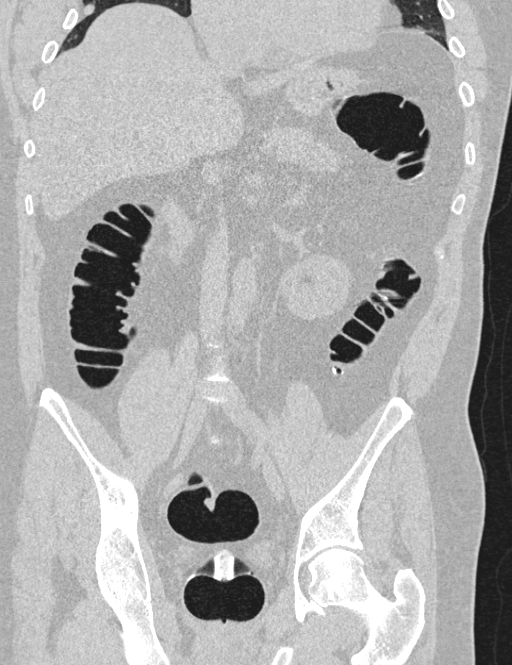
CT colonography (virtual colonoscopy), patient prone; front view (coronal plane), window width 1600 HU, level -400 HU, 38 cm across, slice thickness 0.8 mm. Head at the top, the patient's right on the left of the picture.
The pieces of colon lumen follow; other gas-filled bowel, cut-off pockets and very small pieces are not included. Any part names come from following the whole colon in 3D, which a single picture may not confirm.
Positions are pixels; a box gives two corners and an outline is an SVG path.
13 separate pieces of colon lumen.
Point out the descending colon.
On the patient's left, x1=330 y1=335 x2=361 y2=362, 1.5 cm wide, gas only; on the patient's left, outline M352 319H354L373 334L371 341L363 343L343 331V328L346 323Z, 1.2 cm wide, gas-filled, no fluid; on the patient's left, outline M366 302H369L373 306V308L383 317L382 324L377 330L366 324L362 319L355 315V312L358 307Z, 1.3 cm wide, filled with gas; on the patient's left, outline M400 260L413 271L407 275V280L409 281L419 278V284L416 291L406 299L402 306H396L389 299H402L404 297L394 289L384 286L378 288L376 284L385 277L388 271L393 269L394 267L391 263Z, 1.6 cm wide, gas only; descending colon running into the splenic flexure, on the patient's left, x1=398 y1=163 x2=421 y2=178, 0.9 cm wide, gas-filled, no fluid.
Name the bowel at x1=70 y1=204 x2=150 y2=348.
Stretch from the right colic (hepatic) flexure to the upper cecum or lowest ascending colon, 3.6 cm wide, no fluid.
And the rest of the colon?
Cecum near the ascending colon, on the patient's right, x1=75 y1=350 x2=121 y2=365, 1.0 cm wide, gas only.
Cecum near the ascending colon, on the patient's right, x1=78 y1=366 x2=117 y2=386, 1.4 cm wide, no fluid.
Sigmoid colon near the rectum, on the patient's right, x1=168 y1=487 x2=257 y2=542, 3.3 cm wide, filled with gas.
Rectum, near the midline, outline M234 561L237 567L240 565L237 563H241L240 566L247 570L248 575L261 585L263 602L258 612L247 619L226 617L224 621L221 617L207 619L193 614L185 602L187 584L200 576L225 583L244 576L246 573L241 571L234 574Z, 3.1 cm wide, gas-filled; some tagged residue lies along the wall.
Rectum, x1=195 y1=559 x2=215 y2=575, 0.5 cm wide, part gas, part fluid.
Colonic loop, near the midline, x1=218 y1=554 x2=230 y2=562, 0.6 cm wide, 85% of it is fluid, tagged bright, near 340 HU, fluid at x1=218 y1=555 x2=230 y2=561.
Splenic flexure, on the patient's left, x1=337 y1=93 x2=427 y2=164, 4.0 cm wide, gas-filled, no fluid.